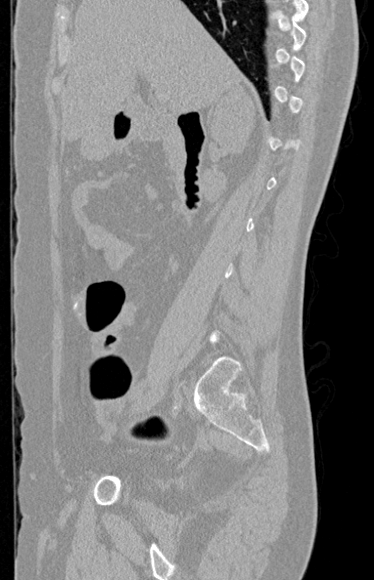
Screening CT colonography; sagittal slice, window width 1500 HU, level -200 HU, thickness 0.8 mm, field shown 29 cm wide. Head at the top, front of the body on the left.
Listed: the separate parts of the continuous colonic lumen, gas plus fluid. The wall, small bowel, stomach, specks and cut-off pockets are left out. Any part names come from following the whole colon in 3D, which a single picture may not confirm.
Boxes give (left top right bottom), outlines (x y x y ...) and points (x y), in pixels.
Position: prone (face down), as the fluid layers on the anterior side.
The plane lies 4 cm right of the midline. Colon lumen: 3 pieces.
| Part | Place | Width | Content |
| --- | --- | --- | --- |
| transverse colon | (73 281 124 330) | 3.0 cm | fluid fills about 20%, not tagged, about 40 HU, up to 12 mm deep, fluid at (73 294 87 323) |
| cecum | (90 356 130 398) | 3.1 cm | gas only |
| sigmoid colon | outline (156 417 159 419 163 426 162 433 160 432 159 436 152 435 149 437 137 435 135 433 134 429 136 427 137 428 139 425 141 427 148 420) | 1.4 cm | gas only |